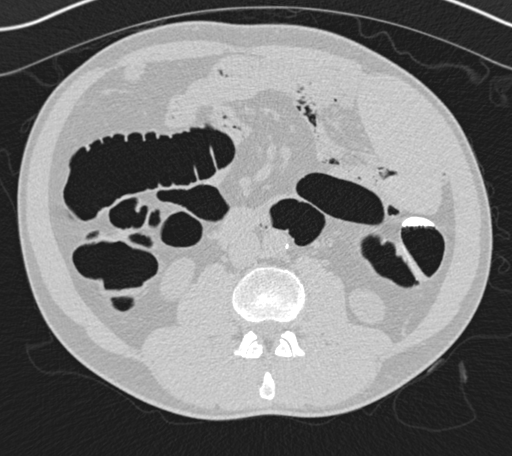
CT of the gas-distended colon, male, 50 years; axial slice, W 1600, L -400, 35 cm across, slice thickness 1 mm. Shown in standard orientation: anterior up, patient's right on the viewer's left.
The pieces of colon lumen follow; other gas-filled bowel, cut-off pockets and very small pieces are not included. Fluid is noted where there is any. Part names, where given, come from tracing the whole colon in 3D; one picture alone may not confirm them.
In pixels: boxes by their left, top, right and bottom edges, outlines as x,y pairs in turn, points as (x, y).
The fluid lies against the anterior wall of the bowel, so the patient is prone.
Level: about 5 cm above the iliac crests. 6 separate pieces of colon lumen.
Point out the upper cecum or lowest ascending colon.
On the patient's right, (l=130, t=234, r=150, b=245), 0.5 cm wide.
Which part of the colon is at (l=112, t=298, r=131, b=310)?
Ascending colon, 0.8 cm wide.
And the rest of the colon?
Transverse colon, on the patient's right, outline (206,127,225,134,234,149,231,160,219,168,213,147,208,146,214,167,210,176,199,178,194,164,194,181,172,181,169,185,158,182,152,188,124,193,87,219,78,216,66,203,64,190,70,163,81,148,88,152,95,141,103,144,104,138,114,135,123,136,127,142,129,135,137,133,144,142,148,133,154,133,156,139,171,139,192,128), 3.8 cm wide.
Ascending colon, on the patient's right, (l=73, t=242, r=157, b=288), 2.9 cm wide.
Descending colon, on the patient's left, outline (370,236,377,238,381,246,386,243,391,244,394,249,394,255,401,259,417,282,405,286,379,273,363,254,362,244), 1.7 cm wide.
Descending colon, on the patient's left, (l=401, t=217, r=443, b=275), 2.4 cm wide, about 15% fluid, tagged (1060 HU), up to 8 mm deep, fluid at (l=402, t=217, r=433, b=228).